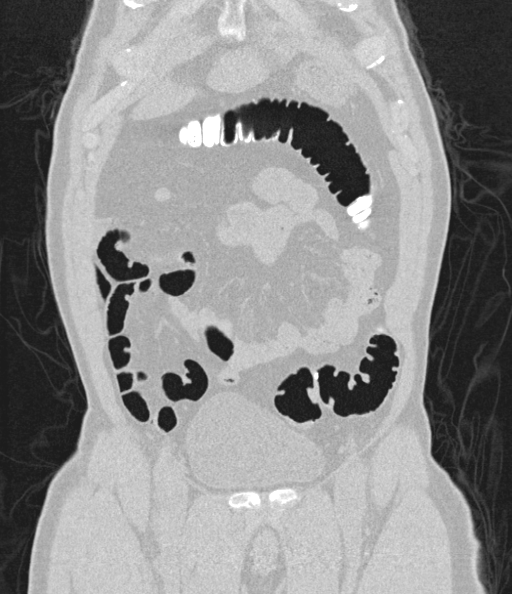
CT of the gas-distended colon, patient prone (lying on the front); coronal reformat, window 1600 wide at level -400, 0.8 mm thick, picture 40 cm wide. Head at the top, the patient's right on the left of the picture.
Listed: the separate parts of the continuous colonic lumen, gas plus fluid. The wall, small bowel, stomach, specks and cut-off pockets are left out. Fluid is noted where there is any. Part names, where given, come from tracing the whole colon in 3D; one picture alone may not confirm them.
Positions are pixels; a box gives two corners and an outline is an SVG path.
3 separate pieces of colon lumen.
1. Transverse colon, across the midline: outline M264 99L279 103L285 100L286 108L293 101L297 109L303 102L324 112L327 122L341 128L347 138L344 144L352 145L368 175L367 194L371 203L364 219L366 225L361 226L348 213L355 201L341 204L339 192H331L328 174H321L310 157L295 149L291 127L285 141L279 140L280 129L275 137L228 144L192 146L180 140V131L192 121L223 117L230 111L238 113Z; 3.2 cm wide; about 25% fluid, tagged (800 HU), fluid at x1=179 y1=117 x2=257 y2=145 and x1=348 y1=194 x2=371 y2=226.
2. Sigmoid colon, on the patient's left: outline M304 368L308 370L312 379V386L305 388L306 394L311 403L317 405L320 415L313 420L310 418L297 421L279 411L275 404V397L283 395L286 391L283 388L278 389L280 385L288 377L296 375Z; 2.2 cm wide.
3. Sigmoid colon, on the patient's left: outline M379 335L388 336L395 345L393 354L398 363L390 369L396 372L391 386L373 410L344 416L336 413L335 399L329 395L326 403L320 394L318 371L329 366L334 369V377L340 372L348 374L346 386L349 390L357 384L355 375L368 384L370 375L362 372L360 366L365 357L370 362L375 358L367 348L377 346L370 340Z; 2.2 cm wide.